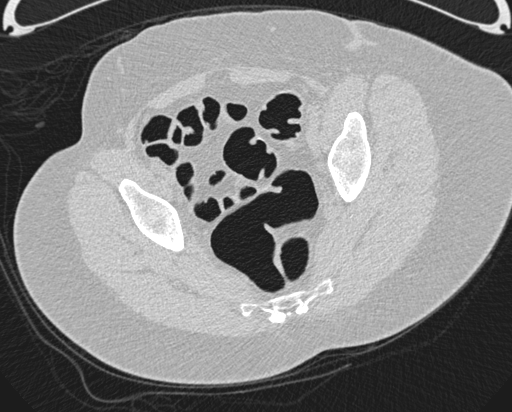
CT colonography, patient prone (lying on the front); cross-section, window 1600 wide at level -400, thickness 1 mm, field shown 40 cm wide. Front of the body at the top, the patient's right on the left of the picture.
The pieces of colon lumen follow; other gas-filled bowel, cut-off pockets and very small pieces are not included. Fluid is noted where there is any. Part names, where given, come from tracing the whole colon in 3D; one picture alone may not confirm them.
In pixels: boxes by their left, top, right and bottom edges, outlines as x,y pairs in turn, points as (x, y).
The slice lies about 9 cm below the iliac crests. 4 separate pieces of colon lumen.
1. Sigmoid colon near the rectum, across the midline: outline (291,170,310,177,317,205,308,218,274,227,262,223,274,243,271,262,283,280,282,287,270,291,219,258,211,245,211,236,225,217,260,195,281,193,283,187,272,183); 4.1 cm wide.
2. Sigmoid colon, near the midline: outline (241,128,252,129,253,136,247,142,250,145,255,145,259,140,264,143,265,152,269,155,273,154,275,166,268,176,265,175,265,168,261,167,256,179,249,178,232,169,226,163,224,147,231,135); 2.4 cm wide.
3. Sigmoid colon, near the midline: (l=259, t=94, r=300, b=139); 1.9 cm wide.
4. Upper rectum or lowest sigmoid colon, near the midline: (l=281, t=238, r=307, b=279); 2.0 cm wide.